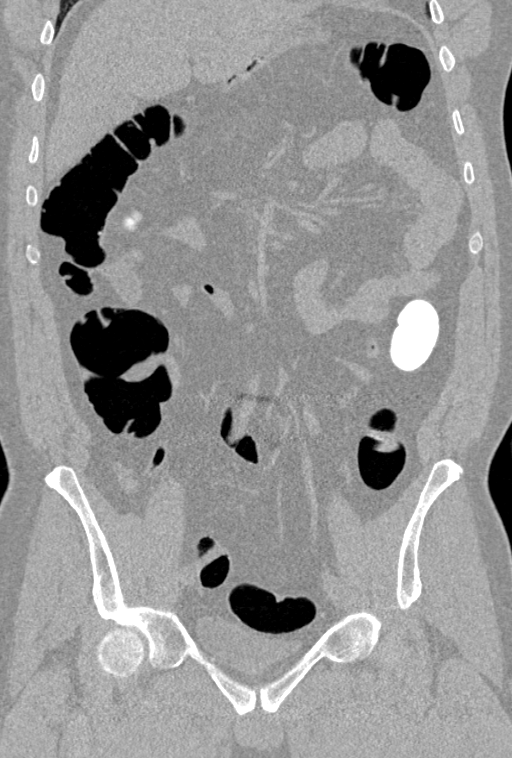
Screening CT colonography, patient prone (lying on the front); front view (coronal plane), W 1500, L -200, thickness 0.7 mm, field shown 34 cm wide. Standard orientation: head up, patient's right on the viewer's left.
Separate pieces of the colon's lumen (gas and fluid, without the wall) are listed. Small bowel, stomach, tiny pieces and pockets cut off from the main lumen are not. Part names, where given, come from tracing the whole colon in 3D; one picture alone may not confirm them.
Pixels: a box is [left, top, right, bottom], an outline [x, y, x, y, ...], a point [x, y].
Colon lumen: 9 pieces.
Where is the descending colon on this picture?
On the patient's left, [391, 300, 438, 370], 2.6 cm wide, filled with fluid, contrast-tagged, about 1010 HU.
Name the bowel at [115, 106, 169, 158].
Transverse colon, 1.8 cm wide, filled with gas.
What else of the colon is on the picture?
Transverse colon, on the patient's right, outline [107, 134, 137, 164, 120, 191, 111, 188, 116, 200, 96, 232, 102, 261, 84, 266, 66, 250, 62, 236, 42, 229, 42, 213, 46, 212, 43, 205, 52, 190, 61, 185, 62, 178, 91, 155, 91, 150], 3.9 cm wide, no fluid.
Cecum, on the patient's right, [71, 308, 170, 436], 3.3 cm wide, filled with gas.
Sigmoid colon, on the patient's right, [201, 556, 228, 587], 1.4 cm wide, gas-filled, no fluid.
Sigmoid colon, near the midline, [230, 585, 314, 632], 2.5 cm wide, gas-filled, no fluid.
Left colic (splenic) flexure running into the transverse colon, on the patient's left, [359, 43, 429, 110], 3.1 cm wide, no fluid.
Sigmoid-descending junction, on the patient's left, [359, 437, 404, 489], 2.4 cm wide, filled with gas.
Sigmoid-descending junction, on the patient's left, [371, 409, 394, 430], 1.2 cm wide, gas-filled, no fluid.